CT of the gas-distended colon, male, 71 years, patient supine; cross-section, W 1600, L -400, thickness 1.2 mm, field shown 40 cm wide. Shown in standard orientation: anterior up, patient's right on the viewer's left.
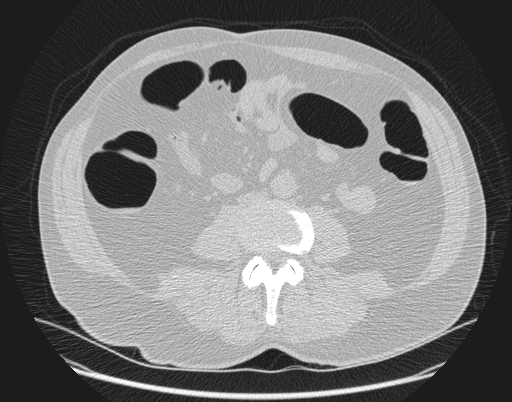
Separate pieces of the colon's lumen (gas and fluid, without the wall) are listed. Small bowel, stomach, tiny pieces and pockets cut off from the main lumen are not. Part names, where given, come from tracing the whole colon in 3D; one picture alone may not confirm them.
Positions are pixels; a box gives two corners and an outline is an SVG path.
Height: about 2 cm above the top of the iliac crests. 5 separate pieces of colon lumen.
1. Ascending colon, on the patient's right: x1=85 y1=131 x2=156 y2=207; 4.0 cm wide; gas-filled, no fluid.
2. Transverse colon, on the patient's right: x1=142 y1=61 x2=202 y2=108; 3.0 cm wide; gas only.
3. Sigmoid colon, on the patient's left: outline M303 94L324 97L354 114L366 129L364 142L361 145L344 147L306 133L290 109L291 102Z; 3.1 cm wide; gas-filled, no fluid.
4. Descending colon, on the patient's left: x1=380 y1=152 x2=426 y2=179; 1.7 cm wide; gas only.
5. Descending colon, on the patient's left: outline M392 101L404 103L415 116L425 142L426 156L405 153L399 147L387 141L385 135L387 122L382 120L381 111L387 103Z; 2.7 cm wide; gas-filled, no fluid.